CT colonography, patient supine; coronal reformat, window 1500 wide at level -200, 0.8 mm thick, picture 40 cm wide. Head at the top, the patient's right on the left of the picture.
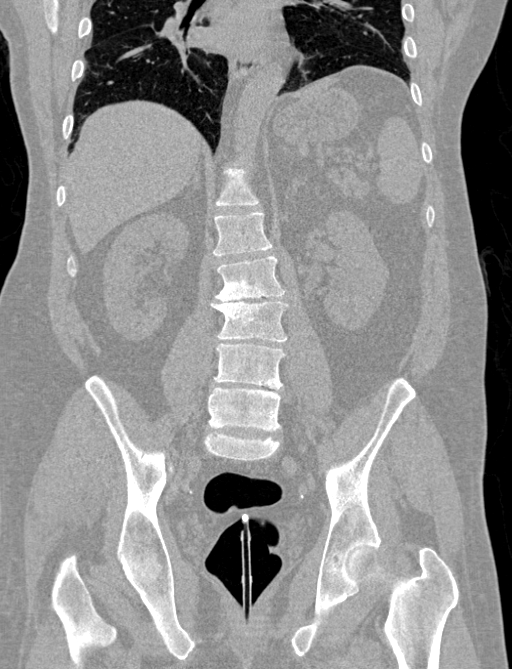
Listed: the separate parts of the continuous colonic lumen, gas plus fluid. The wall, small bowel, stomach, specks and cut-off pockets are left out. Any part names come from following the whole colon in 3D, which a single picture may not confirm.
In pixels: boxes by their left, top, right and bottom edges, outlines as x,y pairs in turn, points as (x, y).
4 separate pieces of colon lumen.
Sigmoid colon near the rectum, near the midline, at (l=204, t=473, r=280, b=512): 2.6 cm wide, gas only. Rectum, near the midline, at outline (240,519,243,525,238,536,241,558,239,582,241,584,241,604,224,583,207,569,205,562,221,535): 2.6 cm wide, no fluid. Colonic loop, near the midline, at (l=244, t=534, r=248, b=596): 0.3 cm wide, gas-filled; some tagged residue lies along the wall. Rectum near the sigmoid colon, near the midline, at outline (250,519,255,520,260,527,264,527,268,522,275,528,278,537,276,543,274,545,267,543,266,545,268,553,276,555,280,559,279,570,253,602): 2.1 cm wide, gas only.